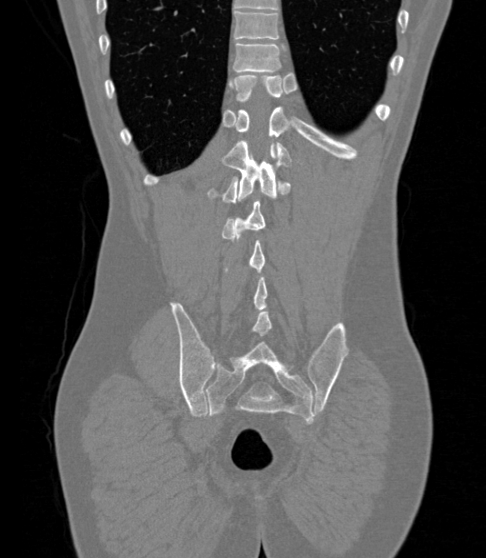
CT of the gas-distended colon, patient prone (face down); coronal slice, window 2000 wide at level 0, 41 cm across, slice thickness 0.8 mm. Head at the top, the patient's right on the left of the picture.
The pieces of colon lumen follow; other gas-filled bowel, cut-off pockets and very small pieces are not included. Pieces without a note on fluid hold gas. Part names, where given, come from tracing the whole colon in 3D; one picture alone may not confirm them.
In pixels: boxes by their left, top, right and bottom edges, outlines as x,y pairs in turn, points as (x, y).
Colon lumen: one piece.
1. Rectosigmoid region, near the midline: (l=232, t=429, r=271, b=468); 2.8 cm wide.